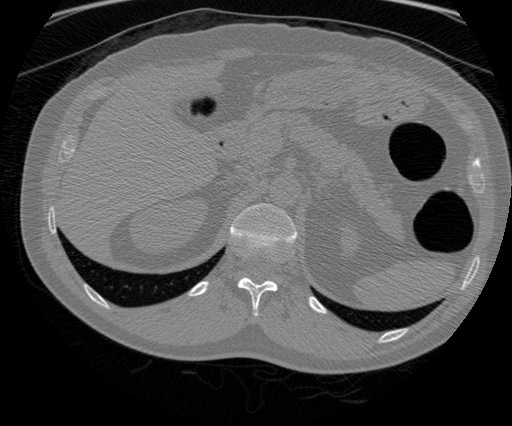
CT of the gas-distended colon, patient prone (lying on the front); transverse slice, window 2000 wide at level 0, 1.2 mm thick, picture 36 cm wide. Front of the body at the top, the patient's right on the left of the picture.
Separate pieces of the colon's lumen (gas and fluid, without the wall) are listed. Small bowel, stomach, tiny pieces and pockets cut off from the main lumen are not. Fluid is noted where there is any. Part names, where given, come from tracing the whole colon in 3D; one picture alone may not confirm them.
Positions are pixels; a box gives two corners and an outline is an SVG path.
Level: about 13 cm above the iliac crests. Colon lumen: 3 pieces.
Loop of colon, on the patient's right, at x1=192 y1=100 x2=213 y2=113: 0.5 cm wide. Loop of colon, on the patient's left, at x1=389 y1=123 x2=444 y2=180: 3.5 cm wide. Loop of colon, on the patient's left, at x1=414 y1=192 x2=472 y2=251: 3.7 cm wide.